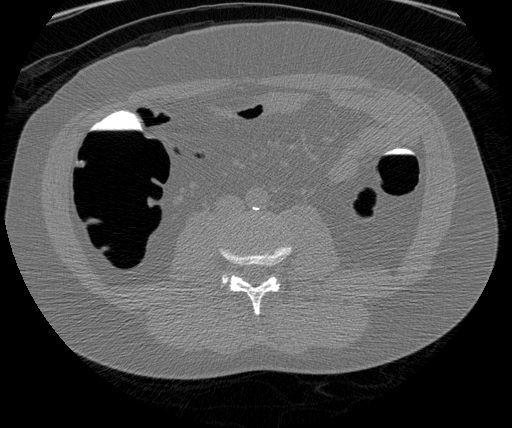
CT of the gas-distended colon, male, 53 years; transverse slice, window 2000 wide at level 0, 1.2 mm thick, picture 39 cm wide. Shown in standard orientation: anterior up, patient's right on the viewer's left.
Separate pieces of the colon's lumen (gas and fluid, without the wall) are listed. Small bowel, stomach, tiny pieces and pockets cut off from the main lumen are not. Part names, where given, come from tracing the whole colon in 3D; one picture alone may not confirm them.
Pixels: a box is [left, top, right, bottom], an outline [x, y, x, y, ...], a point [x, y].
Patient prone (face down): fluid settles along the front wall.
The slice lies about 4 cm above the top of the iliac crests. 3 separate pieces of colon lumen.
| Part | Side | Place | Width | Content |
| --- | --- | --- | --- | --- |
| colon | on the patient's right | [73, 111, 169, 268] | 5.3 cm | 10% of it is fluid, tagged (1270 HU), up to 17 mm deep, fluid at [90, 111, 140, 132] |
| colon | on the patient's left | [354, 188, 375, 215] | 1.2 cm | no fluid |
| colon | on the patient's left | [378, 149, 418, 194] | 2.9 cm | fluid fills about 10%, tagged (1100 HU), up to 6 mm deep, fluid at [384, 149, 413, 156] |